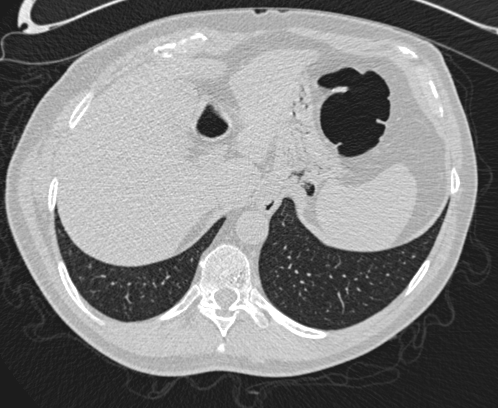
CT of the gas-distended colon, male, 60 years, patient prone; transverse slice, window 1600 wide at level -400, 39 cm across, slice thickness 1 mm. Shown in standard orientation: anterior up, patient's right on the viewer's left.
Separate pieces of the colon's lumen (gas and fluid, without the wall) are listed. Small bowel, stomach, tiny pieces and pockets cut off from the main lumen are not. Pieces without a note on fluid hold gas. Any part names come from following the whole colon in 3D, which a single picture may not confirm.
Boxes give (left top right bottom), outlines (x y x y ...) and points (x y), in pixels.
Level: about 20 cm above the iliac crests. Colon lumen: one piece.
1. Splenic flexure, on the patient's left: (318 68 389 155); 4.0 cm wide.
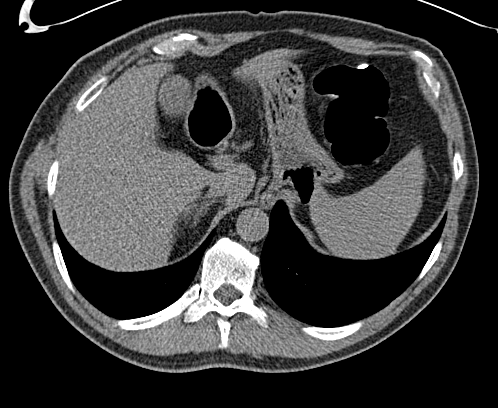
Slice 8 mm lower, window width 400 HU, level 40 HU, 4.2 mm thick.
The open lumen of the colon shows in one place.
1. Splenic flexure, on the patient's left: (314 65 388 162); 3.7 cm wide; under 5% fluid, tagged bright, near 1140 HU, up to 4 mm deep, fluid at (357 65 366 69).
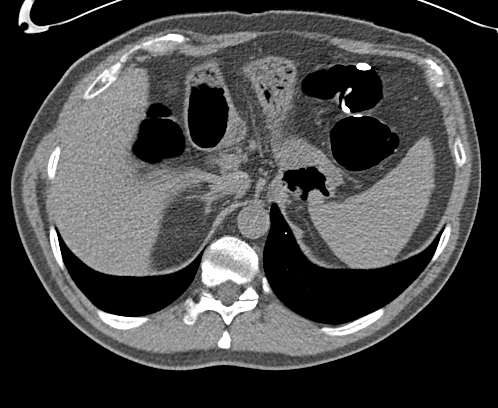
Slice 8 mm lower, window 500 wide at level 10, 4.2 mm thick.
5 separate pieces of colon lumen.
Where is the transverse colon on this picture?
Transverse colon running into the right colic (hepatic) flexure, on the patient's right, (138 119 182 157), 2.8 cm wide; on the patient's right, (150 108 165 115), 0.6 cm wide.
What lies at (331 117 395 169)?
Descending colon running into the splenic flexure, 4.0 cm wide.
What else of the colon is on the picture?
Splenic flexure, on the patient's left, (304 74 319 93), 0.9 cm wide.
Splenic flexure, on the patient's left, outline (359 63 367 64 378 80 379 97 371 106 351 110 340 99 344 92 346 96 352 91 350 87 338 88 327 97 318 95 320 84 334 67 355 67), 2.2 cm wide, 5% of it is fluid, tagged (2620 HU), up to 6 mm deep, fluid at (356 63 370 70).